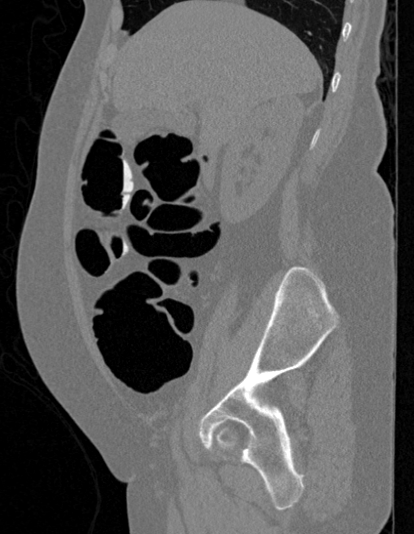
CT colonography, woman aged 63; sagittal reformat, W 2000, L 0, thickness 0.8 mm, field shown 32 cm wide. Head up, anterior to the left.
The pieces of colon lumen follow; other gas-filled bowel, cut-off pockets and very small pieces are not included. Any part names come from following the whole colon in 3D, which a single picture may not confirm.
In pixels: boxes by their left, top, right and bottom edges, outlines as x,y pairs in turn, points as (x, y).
The fluid lies against the back wall of the bowel, so the patient is supine.
The plane lies 6 cm right of the midline. 6 separate pieces of colon lumen.
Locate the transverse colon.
(l=76, t=230, r=109, b=276), 2.1 cm wide, gas-filled, no fluid; transverse colon running into the right colic (hepatic) flexure, (l=82, t=139, r=132, b=214), 3.4 cm wide, about 15% fluid, tagged (780 HU), up to 10 mm deep, fluid at (l=120, t=158, r=132, b=207); (l=111, t=238, r=127, b=257), 1.1 cm wide, 25% of it is fluid, tagged bright, near 670 HU, up to 5 mm deep, fluid at (l=121, t=242, r=127, b=254).
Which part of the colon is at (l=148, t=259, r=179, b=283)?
Upper cecum or lowest ascending colon, 1.6 cm wide, gas only.
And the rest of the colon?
Cecum, outline (136,272,149,277,161,290,160,295,144,301,163,313,173,331,191,348,187,370,147,393,135,390,115,375,105,362,93,328,94,317,104,313,95,305,97,301), 5.8 cm wide, no fluid.
Ascending colon near the right colic (hepatic) flexure, (l=134, t=133, r=198, b=200), 3.1 cm wide, no fluid.